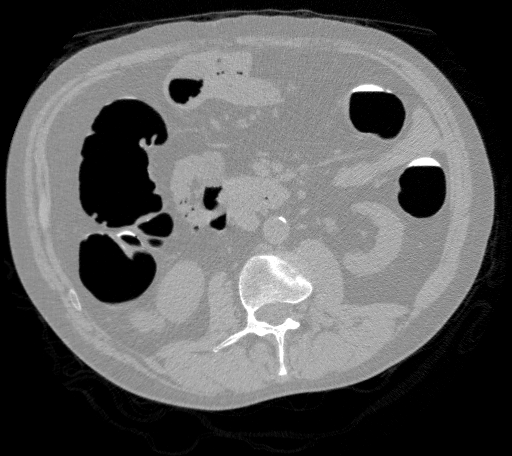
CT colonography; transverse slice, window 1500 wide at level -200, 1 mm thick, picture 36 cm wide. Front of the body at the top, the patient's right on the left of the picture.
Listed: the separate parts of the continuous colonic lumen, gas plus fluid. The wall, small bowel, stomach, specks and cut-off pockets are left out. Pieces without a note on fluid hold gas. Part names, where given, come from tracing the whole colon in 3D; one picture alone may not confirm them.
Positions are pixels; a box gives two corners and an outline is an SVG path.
The fluid lies against the front wall of the bowel, so the patient is prone.
The slice lies about 8 cm above the top of the iliac crests. Colon lumen: 5 pieces.
Transverse colon near the hepatic flexure, on the patient's right, at x1=79 y1=100 x2=166 y2=226: 4.7 cm wide. Hepatic flexure running into the ascending colon, on the patient's right, at x1=79 y1=234 x2=155 y2=302: 3.5 cm wide. Hepatic flexure, on the patient's right, at x1=139 y1=214 x2=172 y2=236: 1.4 cm wide. Transverse colon near the left colic (splenic) flexure, on the patient's left, at x1=350 y1=85 x2=404 y2=137: 3.2 cm wide, fluid fills about 10%, tagged bright, near 880 HU, up to 6 mm deep, fluid at x1=352 y1=85 x2=386 y2=93. Descending colon near the left colic (splenic) flexure, on the patient's left, at x1=398 y1=157 x2=444 y2=217: 3.0 cm wide, 10% of it is fluid, contrast-tagged, about 920 HU, up to 8 mm deep, fluid at x1=408 y1=157 x2=439 y2=168.